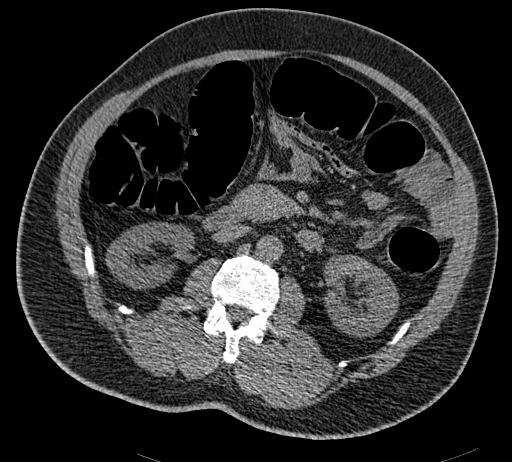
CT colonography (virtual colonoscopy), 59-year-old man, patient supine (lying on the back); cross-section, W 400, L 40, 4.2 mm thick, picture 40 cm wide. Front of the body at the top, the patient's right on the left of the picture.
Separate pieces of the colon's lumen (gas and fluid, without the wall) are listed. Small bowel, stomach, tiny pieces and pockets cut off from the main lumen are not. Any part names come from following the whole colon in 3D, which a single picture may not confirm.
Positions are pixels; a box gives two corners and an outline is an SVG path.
Height: about 8 cm above the iliac crests. The open lumen of the colon shows in 11 places.
| Part | Side | Place | Width | Content |
| --- | --- | --- | --- | --- |
| ascending colon near the hepatic flexure | on the patient's right | outline M109 137L128 145L134 158L131 156L125 163L127 175L122 179L111 200L104 201L97 199L93 194L92 189L99 190L100 187L97 180L90 176V171L98 155L96 148L98 143Z | 2.5 cm | filled with gas |
| ascending colon near the cecum | on the patient's right | outline M140 111L150 113L158 129L162 127L161 121L163 120L173 128L179 141L180 154L176 164L172 167L160 168L157 160L152 169L148 167L142 156L148 150V144L130 138L120 125L123 117Z | 2.5 cm | filled with gas |
| hepatic flexure | on the patient's right | outline M135 181L141 182L135 198L130 203H122L121 199Z | 0.8 cm | no fluid |
| hepatic flexure | on the patient's right | x1=141 y1=183 x2=155 y2=205 | 0.9 cm | no fluid |
| hepatic flexure | on the patient's right | x1=158 y1=182 x2=174 y2=212 | 1.2 cm | filled with gas |
| hepatic flexure | on the patient's right | outline M177 183H180L183 186L196 206L189 212H182L179 209L180 203L177 193Z | 1.1 cm | gas only |
| transverse colon near the hepatic flexure | near the midline | x1=185 y1=62 x2=252 y2=203 | 4.2 cm | gas-filled, no fluid |
| transverse colon | on the patient's left | outline M289 60H307L327 67L371 95L373 105L352 136L342 135L338 124L331 128L315 126L306 119L304 109L298 115H287L275 108L271 99L273 82Z | 4.0 cm | no fluid |
| transverse colon | on the patient's left | outline M379 105L389 106L392 110L391 114L380 123L375 124L368 130H366Z | 1.1 cm | filled with gas |
| transverse colon | on the patient's left | x1=367 y1=123 x2=423 y2=171 | 3.2 cm | gas only |
| descending colon | on the patient's left | x1=390 y1=229 x2=437 y2=268 | 2.9 cm | gas-filled, no fluid |